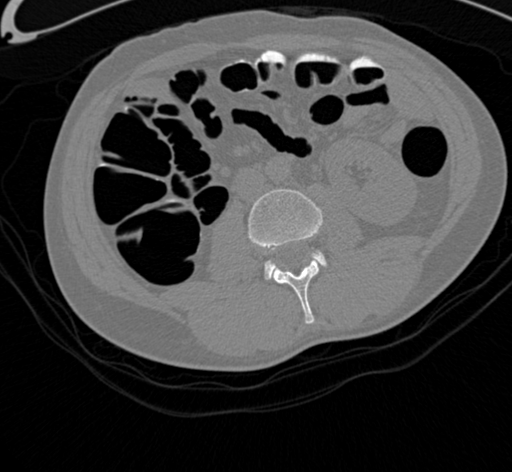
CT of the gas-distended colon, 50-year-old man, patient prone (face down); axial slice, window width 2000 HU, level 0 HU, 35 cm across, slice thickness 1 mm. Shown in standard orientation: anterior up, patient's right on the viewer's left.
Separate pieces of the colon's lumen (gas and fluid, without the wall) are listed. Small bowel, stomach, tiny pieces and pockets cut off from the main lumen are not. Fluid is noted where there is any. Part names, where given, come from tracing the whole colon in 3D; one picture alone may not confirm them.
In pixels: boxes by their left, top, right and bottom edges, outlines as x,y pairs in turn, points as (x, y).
The slice lies about 3 cm above the top of the iliac crests. The open lumen of the colon shows in 4 places.
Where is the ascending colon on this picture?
On the patient's right, (l=117, t=209, r=199, b=284), 3.5 cm wide.
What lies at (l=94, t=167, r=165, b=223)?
Transverse colon, 3.0 cm wide.
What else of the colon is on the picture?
Transverse colon, on the patient's right, outline (130,110,168,147,169,170,165,175,103,159,123,158,116,152,103,149,101,142,114,116,117,113,128,115), 2.8 cm wide.
Descending colon, on the patient's left, (l=402, t=127, r=446, b=176), 3.0 cm wide.